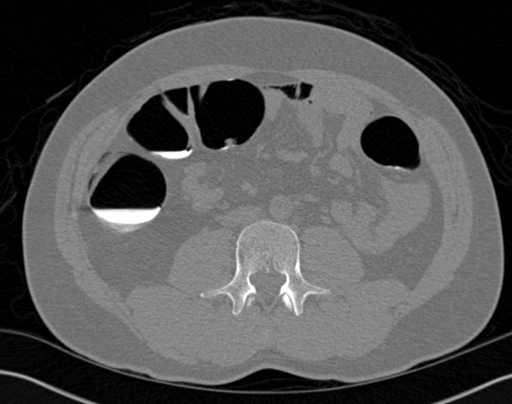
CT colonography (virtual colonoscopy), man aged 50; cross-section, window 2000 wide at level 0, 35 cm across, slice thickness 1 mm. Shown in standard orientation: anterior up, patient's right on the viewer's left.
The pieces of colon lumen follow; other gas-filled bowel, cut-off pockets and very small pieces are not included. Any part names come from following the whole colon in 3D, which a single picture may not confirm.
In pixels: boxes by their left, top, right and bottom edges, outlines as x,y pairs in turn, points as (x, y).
Position: supine, as the fluid layers on the posterior side.
Level: about 4 cm above the top of the iliac crests. Colon lumen: 5 pieces.
Ascending colon, on the patient's right, at (l=91, t=155, r=165, b=230): 4.3 cm wide, 25% of it is fluid, tagged (1100 HU), up to 17 mm deep, fluid at (l=94, t=206, r=159, b=230). Transverse colon, on the patient's right, at outline (157,95,160,96,163,107,186,133,185,149,188,148,190,151,186,156,169,158,154,154,139,143,127,129,134,115): 2.9 cm wide, fluid fills about 10%, tagged (1220 HU), up to 8 mm deep, fluid at (l=151, t=148, r=190, b=158). Transverse colon, on the patient's right, at outline (181,88,186,88,186,112,178,108,165,93,167,91): 1.1 cm wide, gas-filled, no fluid. Transverse colon, on the patient's right, at (l=190, t=80, r=263, b=148): 3.9 cm wide, gas only. Descending colon, on the patient's left, at (l=361, t=117, r=418, b=167): 3.3 cm wide, gas-filled, no fluid.